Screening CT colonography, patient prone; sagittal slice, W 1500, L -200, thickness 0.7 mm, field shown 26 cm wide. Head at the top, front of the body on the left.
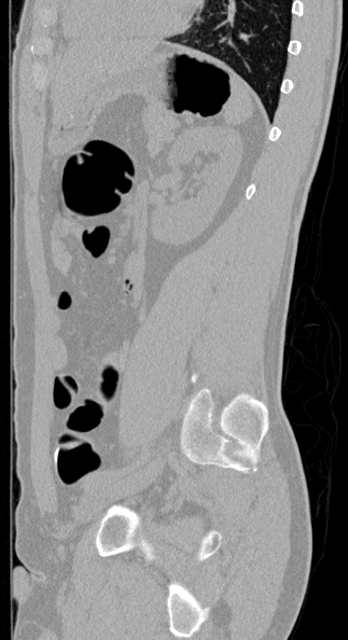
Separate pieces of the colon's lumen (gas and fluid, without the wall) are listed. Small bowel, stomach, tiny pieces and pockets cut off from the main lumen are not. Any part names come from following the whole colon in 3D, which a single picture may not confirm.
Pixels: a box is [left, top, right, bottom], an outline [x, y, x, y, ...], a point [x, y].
The plane lies 5 cm left of the midline. Colon lumen: 2 pieces.
Sigmoid colon at [54, 444, 99, 483]: 2.2 cm wide, 5% of it is fluid, tagged (660 HU), up to 4 mm deep, fluid at [54, 449, 59, 463]. Transverse colon at [63, 140, 133, 214]: 3.7 cm wide, filled with gas.